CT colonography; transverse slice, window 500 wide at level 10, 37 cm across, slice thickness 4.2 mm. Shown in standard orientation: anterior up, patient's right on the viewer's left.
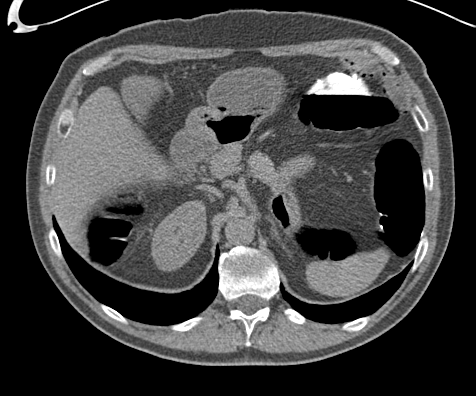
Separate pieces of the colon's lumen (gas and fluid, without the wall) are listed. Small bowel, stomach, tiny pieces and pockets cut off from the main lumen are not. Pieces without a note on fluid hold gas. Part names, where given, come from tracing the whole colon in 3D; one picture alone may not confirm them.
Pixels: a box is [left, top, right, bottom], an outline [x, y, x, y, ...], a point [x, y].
The fluid lies against the front wall of the bowel, so the patient is prone.
The slice lies about 13 cm above the iliac crests. 4 separate pieces of colon lumen.
Colon, on the patient's right, at [93, 221, 128, 258]: 1.4 cm wide. Colon, on the patient's left, at [300, 72, 393, 129]: 4.3 cm wide, fluid fills about 30%, tagged bright, near 340 HU, up to 21 mm deep, fluid at [306, 72, 374, 98]. Colon, on the patient's left, at outline [329, 234, 338, 234, 344, 237, 346, 240, 345, 242, 349, 248, 346, 249, 345, 254, 343, 256, 339, 258, 333, 257, 331, 249, 329, 247, 326, 249, 326, 253, 324, 255, 321, 253, 320, 249, 317, 246, 311, 247, 310, 239, 308, 239, 309, 237, 312, 240, 318, 235, 326, 236]: 1.4 cm wide. Colon, on the patient's left, at [375, 142, 423, 253]: 3.7 cm wide.
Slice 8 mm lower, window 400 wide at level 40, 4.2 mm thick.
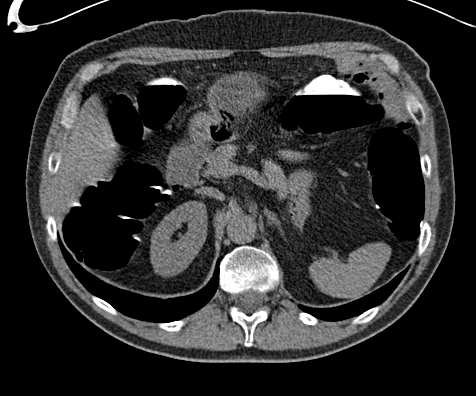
The open lumen of the colon shows in 5 places.
Colon, on the patient's right, at outline [135, 169, 155, 171, 157, 183, 138, 187, 156, 190, 167, 197, 150, 201, 153, 208, 146, 215, 114, 213, 112, 218, 141, 224, 136, 232, 127, 235, 135, 245, 117, 267, 91, 266, 86, 262, 84, 249, 73, 250, 68, 244, 65, 223, 76, 209, 83, 208, 87, 193]: 3.6 cm wide, gas, with bright residue at its wall. Colon, on the patient's right, at [112, 97, 141, 140]: 1.9 cm wide. Colon, on the patient's right, at [139, 79, 182, 125]: 2.6 cm wide, about 15% fluid, contrast-tagged, about 290 HU, up to 7 mm deep, fluid at [150, 79, 179, 87]. Colon, on the patient's left, at outline [322, 75, 330, 75, 347, 83, 359, 94, 366, 107, 378, 108, 379, 115, 362, 124, 327, 132, 319, 128, 308, 132, 296, 120, 287, 125, 288, 111, 296, 93, 312, 79]: 4.2 cm wide, about 25% fluid, contrast-tagged, about 330 HU, up to 18 mm deep, fluid at [296, 75, 359, 97]. Colon, on the patient's left, at [369, 130, 422, 237]: 3.9 cm wide.
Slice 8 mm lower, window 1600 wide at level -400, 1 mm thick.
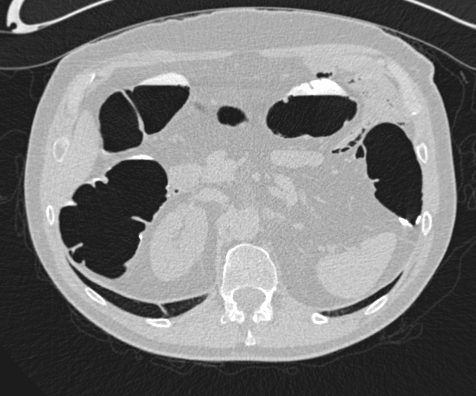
Colon lumen: 6 pieces.
Colon, on the patient's right, at outline [138, 155, 149, 156, 163, 169, 165, 200, 149, 221, 138, 215, 130, 216, 143, 223, 144, 228, 137, 234, 134, 253, 122, 264, 124, 271, 108, 277, 89, 268, 84, 259, 78, 262, 72, 257, 69, 252, 72, 255, 84, 244, 65, 244, 59, 216, 62, 208, 78, 204, 73, 199, 78, 188, 85, 184, 95, 188, 99, 181, 107, 184, 107, 172]: 4.5 cm wide, under 5% fluid, tagged bright, near 560 HU, up to 4 mm deep, fluid at [132, 155, 151, 159]. Colon, on the patient's right, at [99, 92, 141, 151]: 2.9 cm wide. Colon, on the patient's right, at outline [164, 74, 178, 74, 184, 77, 188, 94, 182, 105, 158, 131, 148, 133, 136, 105, 126, 91, 132, 93, 142, 81]: 3.4 cm wide, about 20% fluid, tagged bright, near 300 HU, up to 11 mm deep, fluid at [141, 74, 187, 87]. Colon, near the midline, at [218, 107, 244, 125]: 1.2 cm wide. Colon, on the patient's left, at [267, 78, 355, 137]: 4.3 cm wide, 20% of it is fluid, contrast-tagged, about 550 HU, up to 16 mm deep, fluid at [289, 78, 345, 97]. Colon, on the patient's left, at [364, 123, 421, 224]: 3.7 cm wide, gas-filled; some tagged residue lies along the wall.